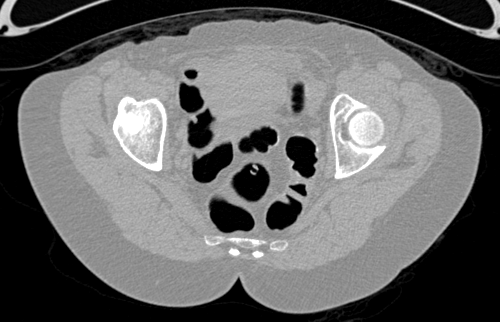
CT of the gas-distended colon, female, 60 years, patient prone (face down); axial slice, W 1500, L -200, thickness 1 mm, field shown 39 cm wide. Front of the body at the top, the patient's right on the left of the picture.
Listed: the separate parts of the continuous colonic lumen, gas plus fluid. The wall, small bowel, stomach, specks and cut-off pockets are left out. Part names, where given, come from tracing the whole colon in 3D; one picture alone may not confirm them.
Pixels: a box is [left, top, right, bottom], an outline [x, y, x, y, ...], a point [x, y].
Height: about 12 cm below the top of the iliac crests. The open lumen of the colon shows in 7 places.
| Part | Side | Place | Width | Content |
| --- | --- | --- | --- | --- |
| upper rectum or lowest sigmoid colon | near the midline | [210, 200, 253, 231] | 2.1 cm | filled with gas |
| rectum | near the midline | [233, 164, 268, 200] | 1.9 cm | gas-filled, no fluid |
| sigmoid colon | near the midline | outline [263, 128, 273, 130, 276, 135, 276, 139, 272, 144, 266, 144, 267, 145, 265, 151, 259, 150, 254, 146, 252, 146, 251, 150, 248, 151, 244, 151, 240, 148, 240, 142, 243, 139, 249, 138, 252, 133, 255, 131, 260, 131] | 1.4 cm | gas only |
| sigmoid colon | on the patient's left | outline [287, 196, 300, 203, 300, 211, 290, 224, 282, 228, 271, 228, 267, 223, 267, 213, 269, 208, 276, 202, 289, 205, 291, 202] | 1.9 cm | no fluid |
| sigmoid colon | on the patient's left | [286, 137, 316, 177] | 2.0 cm | gas-filled; some tagged residue lies along the wall |
| sigmoid colon | on the patient's left | [290, 185, 305, 195] | 0.6 cm | gas only |
| sigmoid colon | on the patient's left | [293, 86, 301, 110] | 0.6 cm | gas-filled, no fluid |